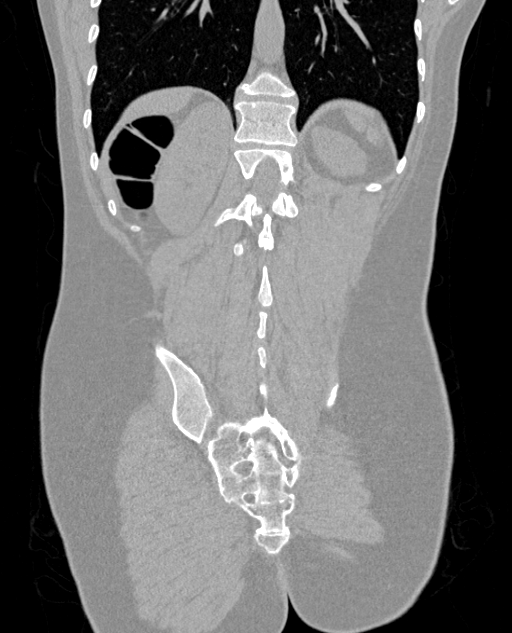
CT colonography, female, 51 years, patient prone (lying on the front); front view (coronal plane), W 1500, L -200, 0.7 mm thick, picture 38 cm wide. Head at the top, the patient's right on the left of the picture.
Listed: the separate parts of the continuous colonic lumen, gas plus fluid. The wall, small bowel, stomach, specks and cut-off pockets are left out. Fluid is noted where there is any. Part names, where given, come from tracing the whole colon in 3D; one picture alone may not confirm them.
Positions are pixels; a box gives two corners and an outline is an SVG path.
3 separate pieces of colon lumen.
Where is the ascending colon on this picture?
Hepatic flexure running into the ascending colon, on the patient's right, x1=110 y1=129 x2=159 y2=178, 2.9 cm wide; on the patient's right, x1=117 y1=180 x2=152 y2=208, 2.0 cm wide.
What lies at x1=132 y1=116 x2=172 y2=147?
Hepatic flexure, 1.9 cm wide.